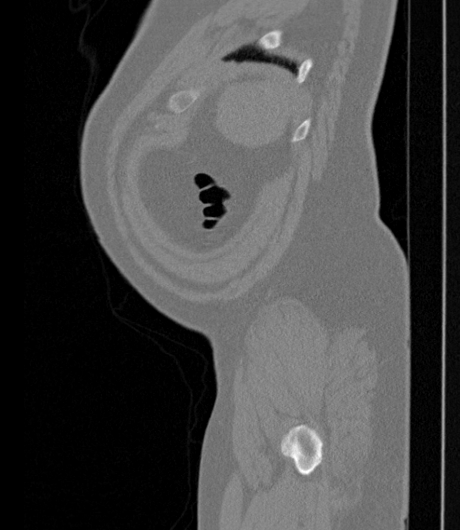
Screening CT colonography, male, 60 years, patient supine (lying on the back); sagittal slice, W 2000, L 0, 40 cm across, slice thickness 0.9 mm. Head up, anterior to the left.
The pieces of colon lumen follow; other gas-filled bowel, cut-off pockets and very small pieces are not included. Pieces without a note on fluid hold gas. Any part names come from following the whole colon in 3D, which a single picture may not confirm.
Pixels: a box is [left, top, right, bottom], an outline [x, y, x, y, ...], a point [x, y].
The plane lies 15 cm left of the midline. Colon lumen: 3 pieces.
Descending colon at [195, 174, 213, 187]: 1.0 cm wide. Descending colon at outline [213, 186, 222, 189, 228, 196, 225, 196, 221, 199, 223, 212, 218, 216, 205, 215, 204, 209, 214, 204, 212, 202, 203, 202, 200, 199, 201, 192]: 1.4 cm wide. Descending colon at [204, 220, 216, 227]: 0.6 cm wide.